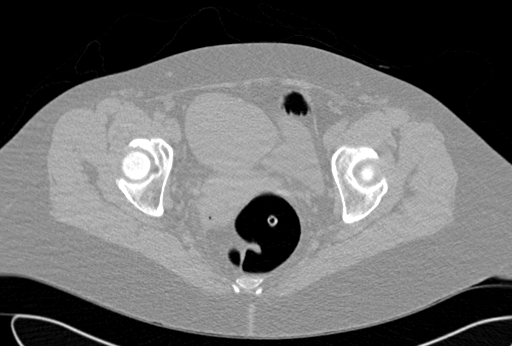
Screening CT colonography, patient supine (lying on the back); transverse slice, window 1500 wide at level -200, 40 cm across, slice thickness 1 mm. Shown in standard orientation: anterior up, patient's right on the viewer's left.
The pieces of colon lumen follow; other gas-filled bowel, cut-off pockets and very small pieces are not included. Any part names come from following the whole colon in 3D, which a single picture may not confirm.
Positions are pixels; a box gives two corners and an outline is an SVG path.
Height: about 13 cm below the iliac crests. The open lumen of the colon shows in 3 places.
1. Rectosigmoid region, near the midline: x1=229 y1=251 x2=239 y2=264; 0.7 cm wide; gas-filled, no fluid.
2. Rectum near the sigmoid colon, near the midline: x1=236 y1=195 x2=299 y2=271; 3.9 cm wide; no fluid.
3. Sigmoid colon, on the patient's left: x1=285 y1=93 x2=306 y2=114; 1.3 cm wide; gas only.
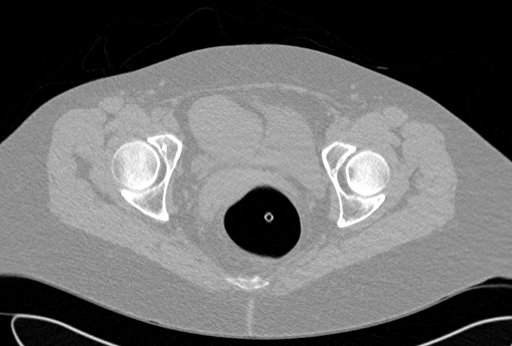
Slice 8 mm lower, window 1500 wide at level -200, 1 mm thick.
Colon lumen: one piece.
1. Rectum, near the midline: x1=225 y1=188 x2=299 y2=256; 5.0 cm wide; gas only.
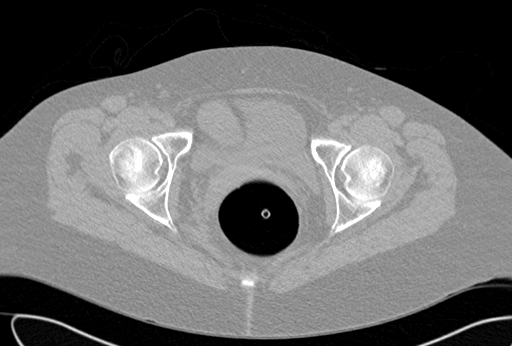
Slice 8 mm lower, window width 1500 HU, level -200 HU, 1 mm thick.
The open lumen of the colon shows in one place.
1. Rectum, near the midline: x1=219 y1=182 x2=297 y2=254; 5.6 cm wide; gas only.